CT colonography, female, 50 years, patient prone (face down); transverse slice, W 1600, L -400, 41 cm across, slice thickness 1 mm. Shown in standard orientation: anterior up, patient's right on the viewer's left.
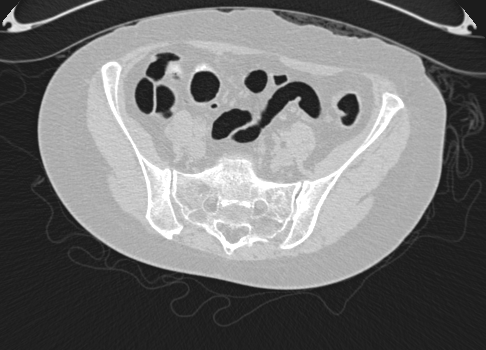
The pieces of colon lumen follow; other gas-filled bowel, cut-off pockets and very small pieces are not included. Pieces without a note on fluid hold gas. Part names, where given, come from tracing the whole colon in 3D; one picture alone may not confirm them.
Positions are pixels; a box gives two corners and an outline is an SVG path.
Height: about 5 cm below the top of the iliac crests. Colon lumen: 3 pieces.
1. Colonic loop, on the patient's right: x1=136 y1=78 x2=152 y2=112; 1.5 cm wide.
2. Colonic loop, on the patient's right: x1=156 y1=86 x2=173 y2=116; 1.4 cm wide.
3. Colonic loop, on the patient's left: x1=338 y1=94 x2=357 y2=124; 1.4 cm wide.